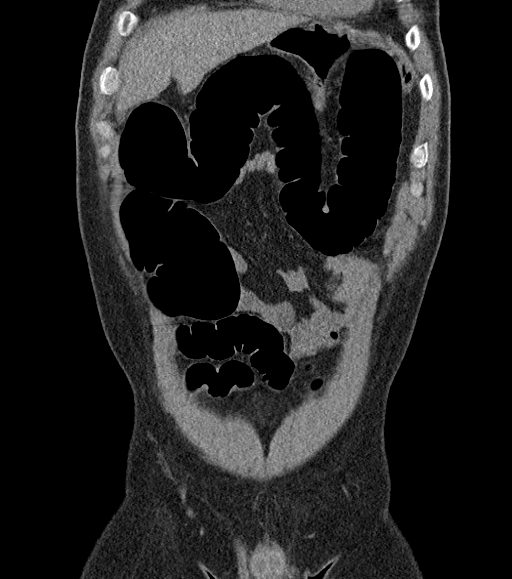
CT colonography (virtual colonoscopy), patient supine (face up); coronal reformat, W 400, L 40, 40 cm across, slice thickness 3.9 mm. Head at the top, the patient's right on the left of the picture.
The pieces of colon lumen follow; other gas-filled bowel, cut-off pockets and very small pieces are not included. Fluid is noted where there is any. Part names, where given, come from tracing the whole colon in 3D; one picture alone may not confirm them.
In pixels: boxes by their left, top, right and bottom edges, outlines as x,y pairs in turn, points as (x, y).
5 separate pieces of colon lumen.
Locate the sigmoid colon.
Near the midline, outline (240,316,256,318,275,329,281,337,281,353,292,365,283,385,275,385,269,378,263,379,268,373,261,372,252,364,252,357,259,352,259,346,245,352,243,341,239,349,233,343,232,354,220,359,207,352,200,357,184,352,181,329,187,329,191,337,193,325,201,323,212,325,216,332,219,322), 2.1 cm wide; on the patient's right, outline (230,362,246,367,250,372,250,379,241,384,235,381,230,385,225,394,212,393,210,391,210,385,206,381,201,382,199,385,192,385,189,381,189,372,195,365,208,365,218,375,221,368), 1.6 cm wide.
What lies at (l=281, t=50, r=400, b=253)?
Left colic (splenic) flexure running into the transverse colon, 4.6 cm wide.
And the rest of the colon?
Transverse colon, across the midline, outline (261,56,282,60,306,94,317,147,317,162,312,170,290,179,281,176,283,166,278,164,278,154,293,144,280,145,274,132,284,124,273,125,269,121,284,104,280,100,263,112,255,112,256,125,247,126,251,137,246,143,246,157,229,187,216,199,202,201,162,194,128,180,126,171,134,162,129,159,122,164,121,144,128,121,137,109,152,105,172,112,183,133,185,159,197,169,200,163,192,150,191,116,198,109,199,94,208,80,231,61), 4.6 cm wide.
Cecum near the ascending colon, on the patient's right, outline (133,192,170,202,163,216,181,203,182,211,193,210,209,223,217,235,215,242,225,247,232,261,238,286,233,310,216,318,201,318,168,313,156,302,149,286,152,279,161,277,157,273,165,263,159,260,148,270,145,262,139,266,132,255,121,211), 5.8 cm wide.